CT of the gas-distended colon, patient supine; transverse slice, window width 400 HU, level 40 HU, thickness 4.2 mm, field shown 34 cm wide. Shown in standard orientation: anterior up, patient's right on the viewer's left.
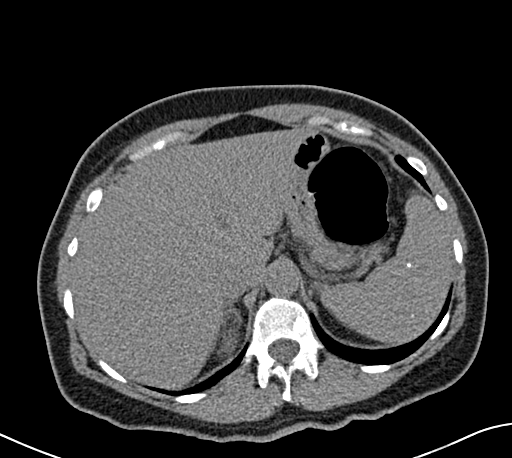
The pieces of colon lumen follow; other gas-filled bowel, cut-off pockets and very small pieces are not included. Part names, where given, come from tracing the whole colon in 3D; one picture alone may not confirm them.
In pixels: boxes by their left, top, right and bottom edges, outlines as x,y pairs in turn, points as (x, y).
Level: about 15 cm above the top of the iliac crests. The open lumen of the colon shows in one place.
Splenic flexure, on the patient's left, at (l=311, t=149, r=386, b=241): 4.5 cm wide, gas only.
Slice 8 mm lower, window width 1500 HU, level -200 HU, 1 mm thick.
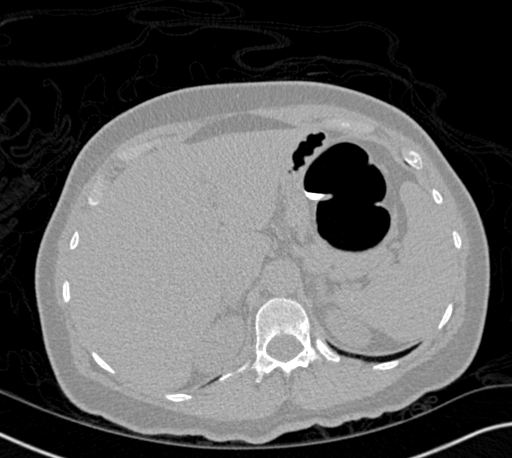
Colon lumen: one piece.
Splenic flexure, on the patient's left, at (l=304, t=143, r=389, b=250): 3.8 cm wide, under 5% fluid, contrast-tagged, about 1680 HU, up to 7 mm deep, fluid at (l=304, t=190, r=324, b=199).
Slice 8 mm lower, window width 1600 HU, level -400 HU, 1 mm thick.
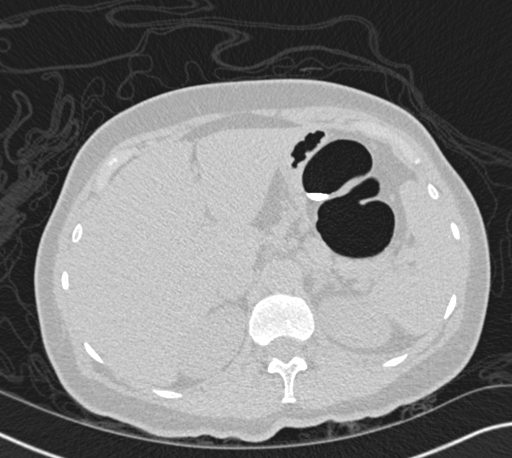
2 separate pieces of colon lumen.
Splenic flexure, on the patient's left, at outline (337,140,353,141,363,146,371,159,370,168,365,173,346,180,327,197,313,199,306,194,303,184,304,170,322,148): 2.7 cm wide, 5% of it is fluid, contrast-tagged, about 1830 HU, up to 6 mm deep, fluid at (l=306, t=192, r=328, b=200). Descending colon running into the splenic flexure, on the patient's left, at (l=316, t=179, r=393, b=257): 3.5 cm wide, gas only.